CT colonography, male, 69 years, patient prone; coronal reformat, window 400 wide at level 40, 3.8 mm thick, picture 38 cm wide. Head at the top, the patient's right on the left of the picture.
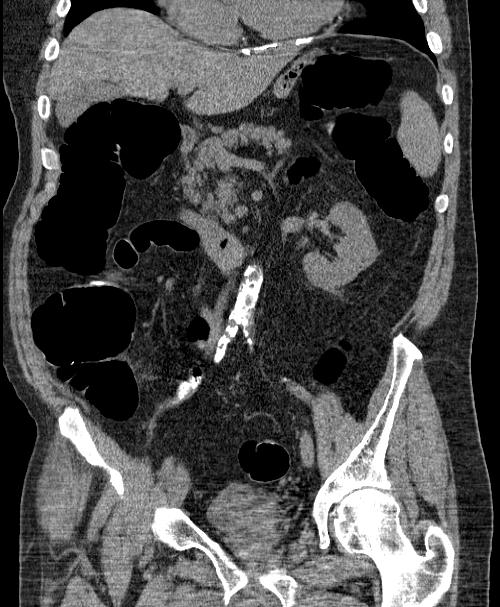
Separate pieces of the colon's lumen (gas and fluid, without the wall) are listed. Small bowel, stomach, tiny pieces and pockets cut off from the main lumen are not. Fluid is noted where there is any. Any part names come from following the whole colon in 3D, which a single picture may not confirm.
Boxes give (left top right bottom), outlines (x y x y ...) and points (x y), in pixels.
Colon lumen: 9 pieces.
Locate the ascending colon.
On the patient's right, (33 289 134 364), 5.2 cm wide.
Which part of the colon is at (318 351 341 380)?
Junction of the sigmoid and descending colon, 1.3 cm wide.
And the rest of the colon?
Transverse colon, on the patient's right, outline (118 100 124 105 158 107 171 114 178 126 178 140 158 165 143 176 126 169 120 143 112 140 113 148 101 148 114 154 114 159 106 156 105 160 122 172 118 173 123 179 119 208 114 222 101 227 106 236 102 240 100 267 91 272 69 269 41 256 37 227 44 220 49 202 62 187 66 164 62 162 61 148 70 145 66 133 95 106 106 105 110 118 112 104), 4.7 cm wide.
Upper cecum or lowest ascending colon, on the patient's right, (62 365 85 377), 0.7 cm wide.
Cecum near the ascending colon, on the patient's right, outline (113 362 127 367 136 390 135 406 129 415 122 418 104 413 91 401 87 392 94 381 83 387 72 382 92 366), 3.3 cm wide.
Sigmoid colon near the rectum, on the patient's left, (241 444 288 480), 2.5 cm wide.
Descending colon running into the splenic flexure, on the patient's left, (302 55 388 106), 3.6 cm wide.
Descending colon near the splenic flexure, on the patient's left, (304 105 319 116), 0.7 cm wide.
Descending colon, on the patient's left, outline (349 116 377 120 387 126 382 141 395 141 401 154 399 159 407 163 413 177 418 178 426 191 424 206 412 219 387 213 358 175 358 160 350 158 339 147 336 129), 3.5 cm wide, gas-filled; some tagged residue lies along the wall.